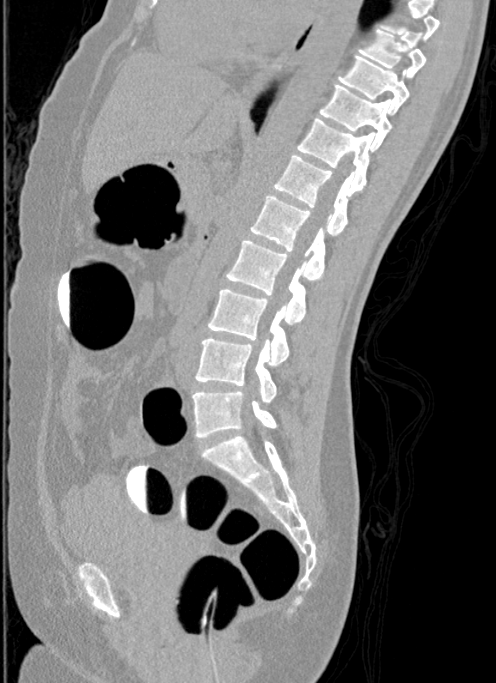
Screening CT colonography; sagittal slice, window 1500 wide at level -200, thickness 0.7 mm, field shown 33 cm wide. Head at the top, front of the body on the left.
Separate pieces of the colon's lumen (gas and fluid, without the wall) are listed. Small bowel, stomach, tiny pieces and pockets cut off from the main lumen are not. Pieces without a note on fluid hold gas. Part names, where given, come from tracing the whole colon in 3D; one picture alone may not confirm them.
Positions are pixels; a box gives two corners and an outline is an SVG path.
The fluid lies against the anterior wall of the bowel, so the patient is prone (face down).
The plane lies in the midline. Colon lumen: 8 pieces.
| Part | Place | Width | Content |
| --- | --- | --- | --- |
| transverse colon | x1=58 y1=262 x2=133 y2=349 | 4.9 cm | 10% of it is fluid, tagged (1240 HU), up to 9 mm deep, fluid at x1=58 y1=271 x2=71 y2=329 |
| transverse colon running into the right colic (hepatic) flexure | x1=94 y1=164 x2=183 y2=248 | 4.2 cm | gas |
| sigmoid colon | x1=127 y1=466 x2=171 y2=513 | 2.5 cm | 50% of it is fluid, tagged bright, near 870 HU, up to 15 mm deep, fluid at x1=127 y1=466 x2=149 y2=512 |
| sigmoid colon | x1=143 y1=388 x2=185 y2=445 | 2.5 cm | gas |
| rectum | outline M208 556L222 558L238 569L251 594L252 603H239L225 626L216 628L214 617L219 593L215 586L203 605L198 621L199 632H188L178 611L182 587L195 564Z | 2.1 cm | gas |
| sigmoid colon | x1=179 y1=476 x2=225 y2=529 | 2.7 cm | about 10% fluid, tagged bright, near 420 HU, up to 7 mm deep, fluid at x1=179 y1=491 x2=188 y2=521 |
| rectosigmoid region | x1=218 y1=509 x2=258 y2=543 | 1.9 cm | gas |
| rectum | x1=241 y1=530 x2=298 y2=599 | 3.4 cm | gas |